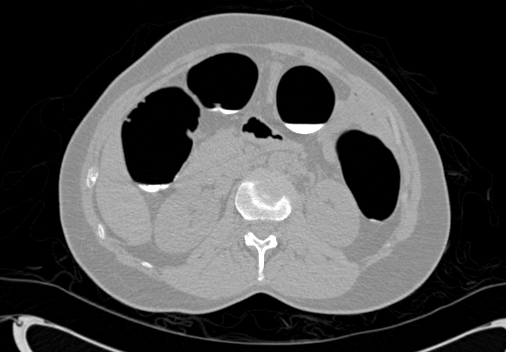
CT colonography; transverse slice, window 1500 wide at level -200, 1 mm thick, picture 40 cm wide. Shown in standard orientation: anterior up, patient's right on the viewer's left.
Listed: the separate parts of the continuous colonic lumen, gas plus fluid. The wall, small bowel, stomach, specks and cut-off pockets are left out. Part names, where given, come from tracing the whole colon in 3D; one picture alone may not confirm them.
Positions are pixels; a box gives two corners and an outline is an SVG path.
Position: supine (face up), as the fluid layers on the posterior side.
The slice lies about 8 cm above the top of the iliac crests. 4 separate pieces of colon lumen.
Right colic (hepatic) flexure running into the ascending colon, on the patient's right, at x1=122 y1=88 x2=198 y2=191: 5.0 cm wide, fluid fills about 5%, contrast-tagged, about 800 HU, up to 8 mm deep, fluid at x1=136 y1=182 x2=169 y2=191. Transverse colon near the right colic (hepatic) flexure, on the patient's right, at x1=187 y1=53 x2=257 y2=113: 4.5 cm wide, about 5% fluid, tagged bright, near 610 HU, up to 6 mm deep, fluid at x1=212 y1=106 x2=237 y2=113. Transverse colon, on the patient's left, at x1=277 y1=66 x2=333 y2=132: 4.5 cm wide, fluid fills about 10%, contrast-tagged, about 1340 HU, up to 9 mm deep, fluid at x1=286 y1=122 x2=324 y2=132. Descending colon, on the patient's left, at x1=337 y1=130 x2=399 y2=219: 4.2 cm wide, gas only.
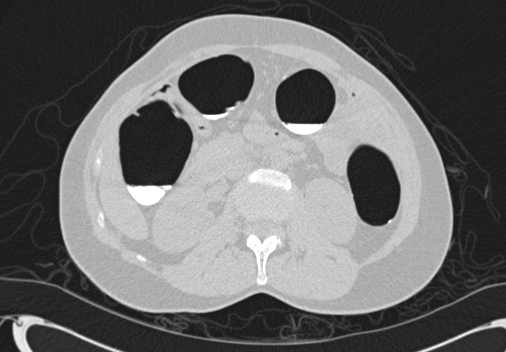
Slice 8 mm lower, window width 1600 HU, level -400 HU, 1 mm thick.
Colon lumen: 4 pieces.
Ascending colon near the right colic (hepatic) flexure, on the patient's right, at x1=120 y1=101 x2=192 y2=205: 5.3 cm wide, fluid fills about 10%, contrast-tagged, about 920 HU, up to 18 mm deep, fluid at x1=126 y1=183 x2=171 y2=205. Transverse colon near the right colic (hepatic) flexure, on the patient's right, at x1=179 y1=55 x2=253 y2=119: 4.0 cm wide, a little fluid, tagged (870 HU), up to 6 mm deep, fluid at x1=203 y1=112 x2=226 y2=119. Transverse colon, on the patient's left, at x1=276 y1=69 x2=334 y2=133: 4.4 cm wide, 10% of it is fluid, tagged bright, near 1330 HU, up to 9 mm deep, fluid at x1=285 y1=122 x2=323 y2=133. Descending colon, on the patient's left, at x1=348 y1=146 x2=399 y2=224: 3.6 cm wide, filled with gas.
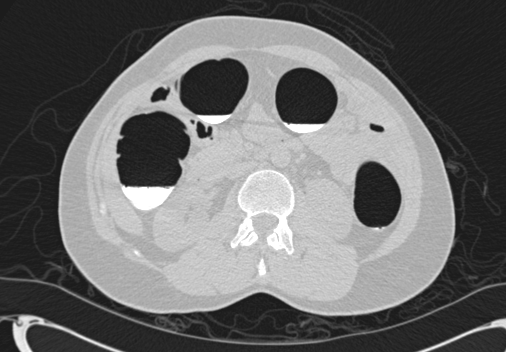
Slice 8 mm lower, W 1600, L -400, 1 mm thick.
4 separate pieces of colon lumen.
Ascending colon near the right colic (hepatic) flexure, on the patient's right, at x1=117 y1=112 x2=189 y2=210: 4.7 cm wide, about 20% fluid, contrast-tagged, about 860 HU, up to 21 mm deep, fluid at x1=122 y1=184 x2=173 y2=210. Transverse colon near the right colic (hepatic) flexure, on the patient's right, at x1=181 y1=59 x2=247 y2=122: 4.4 cm wide, 5% of it is fluid, contrast-tagged, about 1260 HU, up to 7 mm deep, fluid at x1=199 y1=114 x2=229 y2=122. Transverse colon, on the patient's left, at x1=276 y1=68 x2=336 y2=132: 4.6 cm wide, about 10% fluid, tagged bright, near 1260 HU, up to 9 mm deep, fluid at x1=285 y1=122 x2=324 y2=132. Descending colon, on the patient's left, at x1=354 y1=162 x2=400 y2=226: 3.6 cm wide, filled with gas.